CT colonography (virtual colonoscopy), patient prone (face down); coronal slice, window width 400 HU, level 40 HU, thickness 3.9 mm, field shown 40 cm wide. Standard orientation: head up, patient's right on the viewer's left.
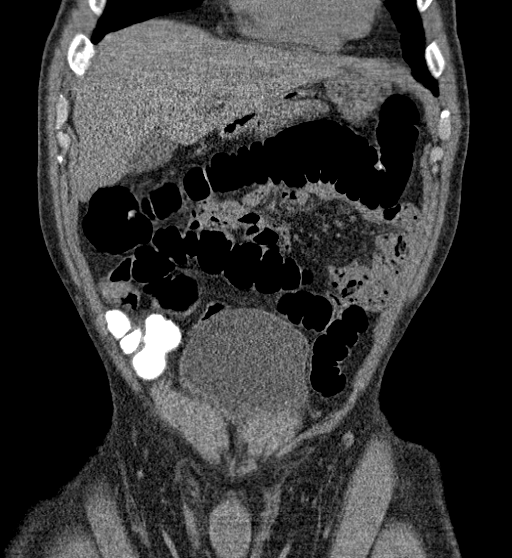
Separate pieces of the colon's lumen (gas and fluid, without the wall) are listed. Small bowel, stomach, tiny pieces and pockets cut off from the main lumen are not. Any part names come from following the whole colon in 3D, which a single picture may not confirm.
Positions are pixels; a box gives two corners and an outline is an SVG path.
9 separate pieces of colon lumen.
1. Transverse colon, on the patient's right: x1=84 y1=191 x2=150 y2=251; 3.1 cm wide; no fluid.
2. Cecum-ascending junction, on the patient's right: x1=106 y1=312 x2=130 y2=336; 1.6 cm wide; filled with fluid, tagged bright, near 750 HU.
3. Cecum, on the patient's right: outline M160 317L170 321L179 330L180 339L174 346L164 350V367L161 371L154 376L144 377L138 374L133 363L134 356L141 348L126 351L121 346L131 332L144 333L147 328L155 326Z; 2.3 cm wide; fluid-filled, almost no gas, tagged bright, near 770 HU.
4. Sigmoid colon, across the midline: outline M169 228L183 243L188 234L198 244L204 232L219 233L230 244L229 253L252 245L259 262L274 252L281 266L289 260L297 268L298 283L269 292L254 280L238 286L224 267L210 270L197 252L185 250L183 261L165 255L172 267L160 277L169 283L180 278L192 294L182 305H167L147 288L153 281L138 280L134 268L142 248L164 254L154 239Z; 2.6 cm wide; gas-filled, no fluid.
5. Transverse colon, on the patient's right: x1=153 y1=186 x2=179 y2=216; 1.6 cm wide; filled with gas.
6. Transverse colon, on the patient's right: x1=185 y1=170 x2=208 y2=198; 1.6 cm wide; gas-filled, no fluid.
7. Transverse colon, on the patient's left: outline M392 98L406 100L416 116L414 122H399L416 134L393 203L371 206L361 195L353 199L349 185L343 191L336 186L338 176L324 181L321 167L315 180L304 171L299 184L268 173L227 188L211 183L207 170L212 177L215 157L237 161L241 148L250 157L253 144L263 152L267 140L314 122L333 123L363 139L375 155L372 168L387 175L379 128Z; 3.6 cm wide; gas only.
8. Sigmoid colon, on the patient's left: outline M301 292L306 293L311 298H322L329 305V315L321 329L318 330L313 325L306 326L303 323L306 318L303 311L296 322H294L289 317L288 311L282 308V302L286 298Z; 1.9 cm wide; gas only.
9. Sigmoid colon, on the patient's left: outline M349 309L359 310L364 326L362 329L354 330L353 342L341 344L345 354L335 358L330 364V368L337 370L336 377L339 379L343 377L342 385L331 393L316 389L311 380L317 340L329 335L328 330L335 321L343 323L344 314Z; 1.9 cm wide; gas only.